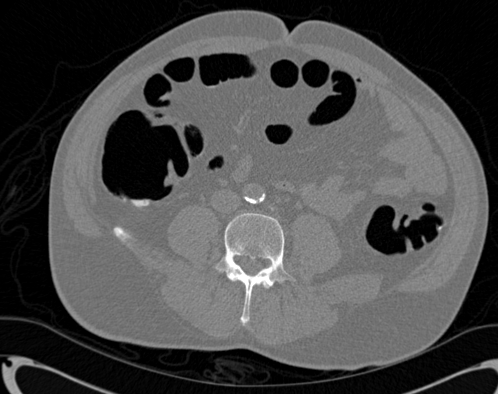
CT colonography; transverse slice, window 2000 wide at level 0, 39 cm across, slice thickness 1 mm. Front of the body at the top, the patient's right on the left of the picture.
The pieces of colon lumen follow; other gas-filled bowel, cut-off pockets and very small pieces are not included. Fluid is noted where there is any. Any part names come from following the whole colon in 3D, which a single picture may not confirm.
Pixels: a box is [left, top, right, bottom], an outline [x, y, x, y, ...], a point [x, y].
The fluid lies against the back wall of the bowel, so the patient is supine (lying on the back).
The slice lies at the iliac crests. The open lumen of the colon shows in 3 places.
Ascending colon near the cecum, on the patient's right, at [102, 111, 187, 206]: 5.0 cm wide, under 5% fluid, contrast-tagged, about 440 HU, up to 7 mm deep, fluid at [130, 198, 155, 206]. Cecum near the ascending colon, on the patient's right, at outline [191, 126, 198, 131, 202, 143, 200, 151, 198, 153, 194, 152, 193, 155, 193, 152, 190, 149, 185, 135, 186, 127, 190, 128]: 1.1 cm wide. Descending colon near the sigmoid colon, on the patient's left, at outline [383, 206, 389, 206, 393, 210, 391, 228, 395, 232, 399, 229, 404, 215, 407, 216, 402, 222, 405, 228, 410, 225, 411, 221, 417, 221, 424, 215, 436, 216, 441, 223, 435, 224, 436, 235, 431, 240, 427, 241, 423, 234, 420, 235, 421, 246, 415, 248, 411, 239, 405, 235, 403, 252, 385, 253, 373, 247, 366, 236, 375, 211]: 2.1 cm wide.